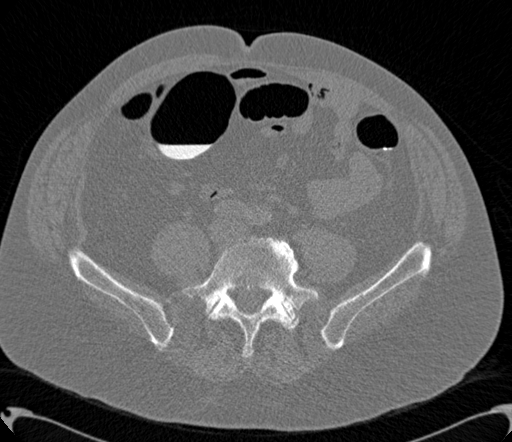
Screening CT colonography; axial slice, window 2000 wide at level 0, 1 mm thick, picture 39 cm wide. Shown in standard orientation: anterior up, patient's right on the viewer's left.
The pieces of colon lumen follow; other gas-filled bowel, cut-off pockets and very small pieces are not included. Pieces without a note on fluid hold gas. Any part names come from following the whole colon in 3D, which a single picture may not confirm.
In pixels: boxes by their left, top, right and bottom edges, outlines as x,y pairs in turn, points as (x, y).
Patient supine (lying on the back): fluid settles along the posterior wall.
The slice lies about 2 cm below the top of the iliac crests. Colon lumen: 4 pieces.
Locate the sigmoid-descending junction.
On the patient's left, (l=357, t=115, r=397, b=147), 2.4 cm wide.
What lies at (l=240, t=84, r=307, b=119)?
Sigmoid colon, 2.5 cm wide.
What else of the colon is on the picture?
Cecum-ascending junction, on the patient's right, (l=122, t=94, r=150, b=118), 1.4 cm wide.
Cecum, on the patient's right, (l=151, t=72, r=235, b=159), 5.0 cm wide, about 10% fluid, tagged bright, near 880 HU, up to 14 mm deep, fluid at (l=158, t=142, r=210, b=159).
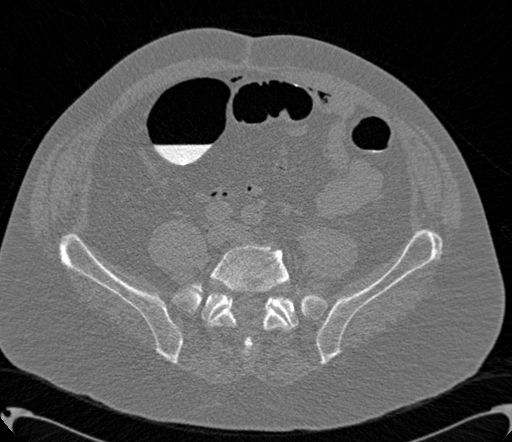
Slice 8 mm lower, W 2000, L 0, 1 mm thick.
The open lumen of the colon shows in 3 places.
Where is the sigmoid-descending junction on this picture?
On the patient's left, (l=353, t=117, r=389, b=149), 2.4 cm wide.
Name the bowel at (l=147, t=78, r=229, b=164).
Cecum, 5.3 cm wide, about 15% fluid, tagged (860 HU), up to 17 mm deep, fluid at (l=154, t=143, r=210, b=164).
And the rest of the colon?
Sigmoid colon, near the midline, (l=233, t=81, r=311, b=122), 2.7 cm wide.
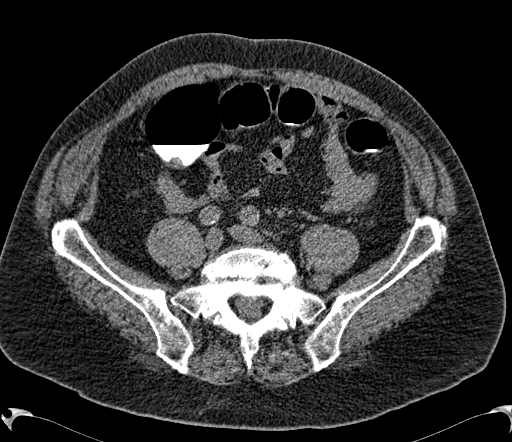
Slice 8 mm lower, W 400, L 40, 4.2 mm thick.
Colon lumen: 4 pieces.
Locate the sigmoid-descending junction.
On the patient's left, (l=347, t=120, r=383, b=149), 2.0 cm wide.
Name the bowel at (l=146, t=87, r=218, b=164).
Cecum, 4.8 cm wide, fluid fills about 20%, contrast-tagged, about 860 HU, up to 17 mm deep, fluid at (l=153, t=143, r=206, b=164).
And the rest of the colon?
Sigmoid colon, near the midline, (l=222, t=84, r=268, b=127), 2.7 cm wide.
Sigmoid colon, on the patient's left, (l=279, t=90, r=313, b=122), 2.2 cm wide.